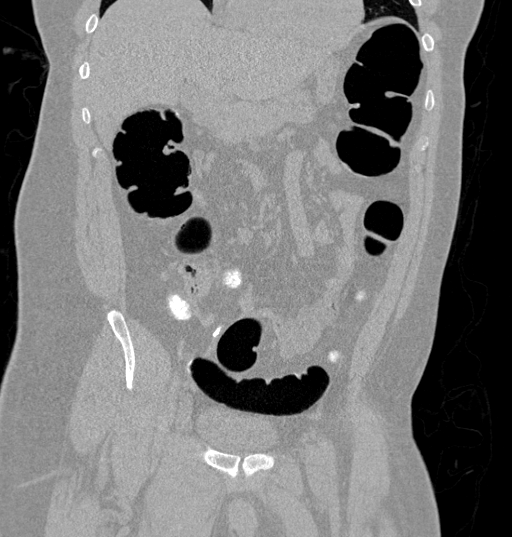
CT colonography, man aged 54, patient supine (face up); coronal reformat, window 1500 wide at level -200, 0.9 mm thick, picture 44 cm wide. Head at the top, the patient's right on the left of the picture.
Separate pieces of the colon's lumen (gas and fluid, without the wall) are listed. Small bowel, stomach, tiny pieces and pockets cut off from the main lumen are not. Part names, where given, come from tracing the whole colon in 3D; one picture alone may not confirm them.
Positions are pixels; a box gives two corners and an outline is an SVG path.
The open lumen of the colon shows in 10 places.
Hepatic flexure running into the ascending colon, on the patient's right, at x1=113 y1=111 x2=191 y2=217: 3.8 cm wide, gas only. Cecum, on the patient's right, at x1=167 y1=294 x2=190 y2=319: 1.7 cm wide, filled with fluid, tagged bright, near 680 HU. Upper cecum or lowest ascending colon, on the patient's right, at x1=178 y1=219 x2=209 y2=250: 2.3 cm wide, a trace of fluid. Sigmoid colon, across the midline, at outline M199 358L214 364L235 383L306 373L312 367L323 369L328 382L321 394L300 411L275 415L244 410L216 400L200 387L191 370L194 360Z: 3.2 cm wide, a trace of fluid. Rectosigmoid region, near the midline, at x1=217 y1=319 x2=260 y2=370: 2.9 cm wide, no fluid. Cecum, near the midline, at x1=225 y1=270 x2=240 y2=288: 1.3 cm wide, filled with fluid, tagged (520 HU). Transverse colon, on the patient's left, at x1=336 y1=127 x2=399 y2=175: 3.5 cm wide, gas-filled, no fluid. Left colic (splenic) flexure running into the transverse colon, on the patient's left, at x1=344 y1=24 x2=422 y2=140: 4.8 cm wide, no fluid. Descending colon, on the patient's left, at x1=364 y1=201 x2=402 y2=239: 2.9 cm wide, filled with gas. Descending colon, on the patient's left, at x1=365 y1=237 x2=384 y2=254: 1.2 cm wide, gas only.